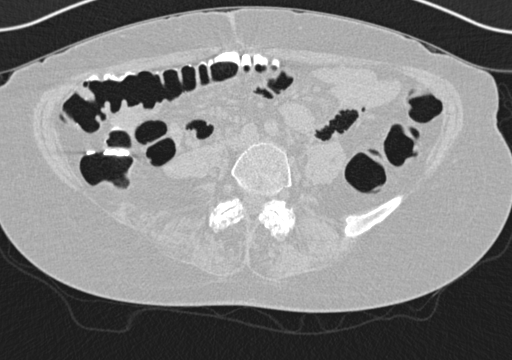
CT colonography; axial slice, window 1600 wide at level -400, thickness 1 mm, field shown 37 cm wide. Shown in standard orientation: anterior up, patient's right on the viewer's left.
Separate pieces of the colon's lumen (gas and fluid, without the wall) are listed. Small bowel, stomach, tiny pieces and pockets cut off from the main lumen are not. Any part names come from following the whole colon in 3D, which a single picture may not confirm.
Pixels: a box is [left, top, right, bottom], an outline [x, y, x, y, ...], a point [x, y].
Patient prone (lying on the front): fluid settles along the anterior wall.
Level: at the iliac crests. Colon lumen: 9 pieces.
1. Transverse colon, on the patient's right: outline [186, 66, 194, 72, 193, 88, 184, 89, 171, 99, 164, 97, 156, 100, 152, 107, 145, 107, 141, 101, 128, 105, 127, 100, 122, 98, 118, 109, 112, 111, 111, 103, 106, 99, 99, 108, 104, 118, 98, 113, 94, 116, 98, 127, 92, 131, 85, 130, 64, 109, 64, 104, 74, 94, 89, 103, 96, 100, 89, 81, 84, 85, 91, 76, 109, 74, 123, 77, 124, 80, 128, 76, 148, 72, 156, 75, 163, 87, 164, 72, 169, 70, 176, 72, 177, 80, 182, 85, 182, 69]; 2.1 cm wide; 5% of it is fluid, tagged (490 HU), up to 7 mm deep, fluid at [87, 74, 123, 82].
2. Ascending colon, on the patient's right: [80, 147, 131, 184]; 2.1 cm wide; about 15% fluid, tagged bright, near 1120 HU, up to 9 mm deep, fluid at [103, 147, 129, 158].
3. Ascending colon near the cecum, on the patient's right: [107, 131, 129, 146]; 1.0 cm wide; no fluid.
4. Transverse colon, on the patient's right: [199, 63, 208, 83]; 0.5 cm wide; no fluid.
5. Transverse colon, near the midline: [209, 52, 239, 80]; 1.7 cm wide; about 40% fluid, tagged (960 HU), up to 12 mm deep, fluid at [209, 52, 239, 67].
6. Transverse colon, near the midline: [255, 54, 267, 71]; 0.8 cm wide; about 75% fluid, contrast-tagged, about 880 HU, up to 9 mm deep, fluid at [255, 54, 267, 66].
7. Sigmoid-descending junction, on the patient's left: [345, 153, 385, 191]; 2.3 cm wide; gas-filled, no fluid.
8. Sigmoid-descending junction, on the patient's left: outline [395, 125, 398, 125, 402, 133, 412, 141, 413, 143, 411, 152, 414, 154, 407, 156, 398, 165, 392, 163, 389, 160, 385, 151, 385, 141, 391, 128]; 1.9 cm wide; gas-filled, no fluid.
9. Sigmoid colon, on the patient's left: [409, 95, 441, 121]; 1.7 cm wide; filled with gas.